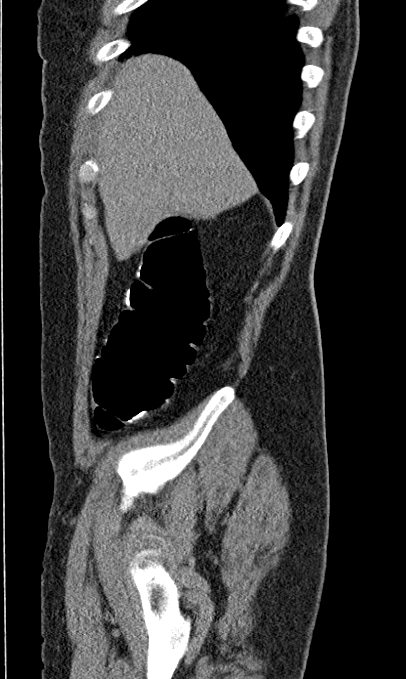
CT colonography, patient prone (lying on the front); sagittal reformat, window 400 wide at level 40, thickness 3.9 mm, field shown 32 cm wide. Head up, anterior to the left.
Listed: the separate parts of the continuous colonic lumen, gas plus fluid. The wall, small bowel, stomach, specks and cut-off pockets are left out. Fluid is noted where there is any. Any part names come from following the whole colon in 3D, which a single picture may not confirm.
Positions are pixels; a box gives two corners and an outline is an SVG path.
The plane lies 11 cm right of the midline. Colon lumen: 3 pieces.
1. Ascending colon near the cecum: outline M190 234L197 242L206 291L207 312L200 321L202 336L199 343H186L193 351L190 362L183 364L179 376L166 378L169 391L159 403L124 419L95 398L97 359L103 361L102 352L120 323L121 314L140 311L131 303L133 285L139 283L149 292L160 293L142 274L149 247Z; 5.7 cm wide; gas-filled; some tagged residue lies along the wall.
2. Cecum near the ascending colon: x1=96 y1=409 x2=119 y2=427; 0.8 cm wide.
3. Ascending colon: outline M171 219L184 220L187 222L188 227L174 231L173 233L153 237L156 230L164 222Z; 1.1 cm wide.